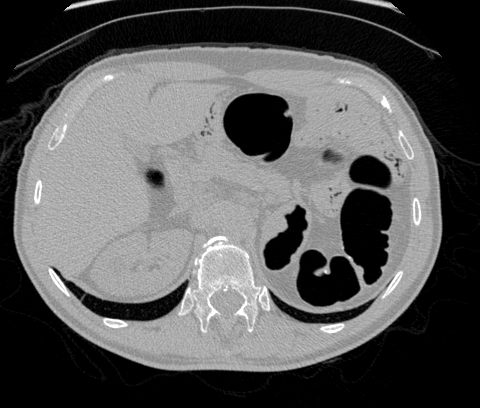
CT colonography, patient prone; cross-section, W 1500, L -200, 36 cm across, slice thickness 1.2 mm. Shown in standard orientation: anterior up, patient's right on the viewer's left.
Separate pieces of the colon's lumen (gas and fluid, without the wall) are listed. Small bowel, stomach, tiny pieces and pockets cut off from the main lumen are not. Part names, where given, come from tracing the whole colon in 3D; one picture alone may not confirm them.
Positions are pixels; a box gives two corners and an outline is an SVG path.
The slice lies about 11 cm above the iliac crests. The open lumen of the colon shows in 5 places.
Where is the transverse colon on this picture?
On the patient's left, x1=224 y1=94 x2=291 y2=160, 4.3 cm wide, gas-filled, no fluid.
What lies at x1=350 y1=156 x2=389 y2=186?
Splenic flexure, 2.0 cm wide, filled with gas.
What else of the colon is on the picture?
Right colic (hepatic) flexure, on the patient's right, x1=148 y1=172 x2=161 y2=184, 0.7 cm wide, filled with gas.
Descending colon, on the patient's left, x1=297 y1=250 x2=359 y2=305, 2.3 cm wide, no fluid.
Descending colon, on the patient's left, x1=341 y1=189 x2=391 y2=283, 3.4 cm wide, no fluid.